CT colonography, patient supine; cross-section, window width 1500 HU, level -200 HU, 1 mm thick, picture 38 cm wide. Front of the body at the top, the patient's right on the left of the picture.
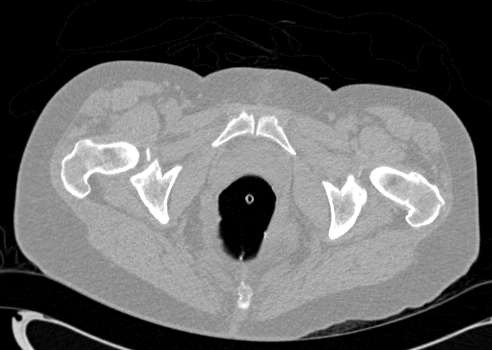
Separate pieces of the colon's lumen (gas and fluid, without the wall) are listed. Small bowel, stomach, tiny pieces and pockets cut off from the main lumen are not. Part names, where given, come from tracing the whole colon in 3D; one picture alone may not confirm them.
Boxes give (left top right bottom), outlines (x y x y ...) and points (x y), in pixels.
Height: about 15 cm below the iliac crests. Colon lumen: one piece.
1. Rectum, near the midline: (219 176 275 258); 4.2 cm wide; gas only.